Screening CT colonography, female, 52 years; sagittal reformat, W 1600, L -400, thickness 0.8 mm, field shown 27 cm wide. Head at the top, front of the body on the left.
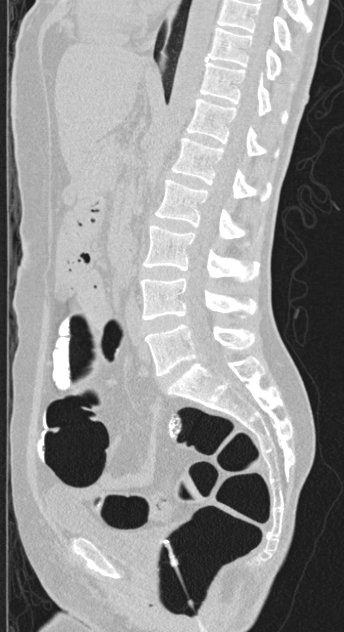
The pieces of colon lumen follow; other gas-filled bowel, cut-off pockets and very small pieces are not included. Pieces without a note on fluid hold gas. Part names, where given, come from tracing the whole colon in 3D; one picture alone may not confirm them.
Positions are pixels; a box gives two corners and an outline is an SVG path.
Patient prone (lying on the front): fluid settles along the front wall.
The plane lies in the midline. 9 separate pieces of colon lumen.
1. Transverse colon: x1=38 y1=393 x2=108 y2=487; 4.8 cm wide; fluid fills about 5%, tagged (610 HU), fluid at x1=38 y1=418 x2=49 y2=461.
2. Cecum: x1=52 y1=317 x2=92 y2=383; 2.7 cm wide; fluid fills about 45%, contrast-tagged, about 940 HU, up to 16 mm deep, fluid at x1=58 y1=320 x2=70 y2=335 and x1=52 y1=337 x2=71 y2=383.
3. Sigmoid colon: x1=101 y1=496 x2=147 y2=529; 2.5 cm wide.
4. Cecum: x1=102 y1=321 x2=121 y2=360; 1.4 cm wide.
5. Rectum: outline M208 506L256 526L261 537L256 546L218 568L194 614L174 613L161 598L162 548L167 550L168 563L193 610L195 602L189 597L179 557L169 537L199 509Z; 4.4 cm wide; gas-filled; some tagged residue lies along the wall.
6. Sigmoid colon: outline M185 408L196 409L209 416L228 420L231 423V430L213 453H203L197 450L194 445H187L186 440L178 442V435L183 429L182 418L178 413Z; 2.7 cm wide.
7. Sigmoid colon: outline M201 462H206L213 466L217 473L213 486L209 491L208 495L206 496H204L199 491L189 471L194 464Z; 1.9 cm wide.
8. Upper rectum or lowest sigmoid colon: x1=216 y1=473 x2=269 y2=522; 3.1 cm wide.
9. Sigmoid colon: x1=218 y1=433 x2=257 y2=470; 2.2 cm wide.